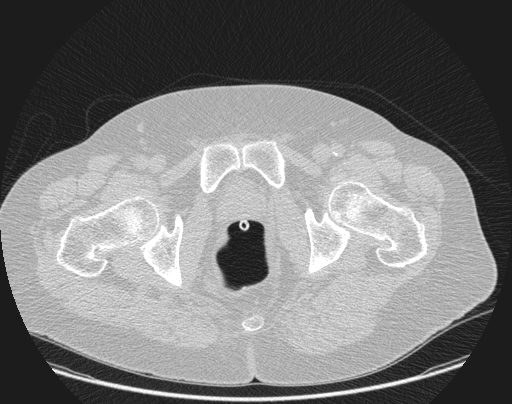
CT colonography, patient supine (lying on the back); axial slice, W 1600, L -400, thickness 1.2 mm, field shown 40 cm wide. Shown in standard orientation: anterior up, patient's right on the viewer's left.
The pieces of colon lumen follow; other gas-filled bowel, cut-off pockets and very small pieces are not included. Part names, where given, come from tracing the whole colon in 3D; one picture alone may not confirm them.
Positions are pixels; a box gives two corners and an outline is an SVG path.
Level: about 16 cm below the top of the iliac crests. Colon lumen: one piece.
Rectum, near the midline, at x1=217 y1=221 x2=267 y2=287: 3.4 cm wide, gas only.